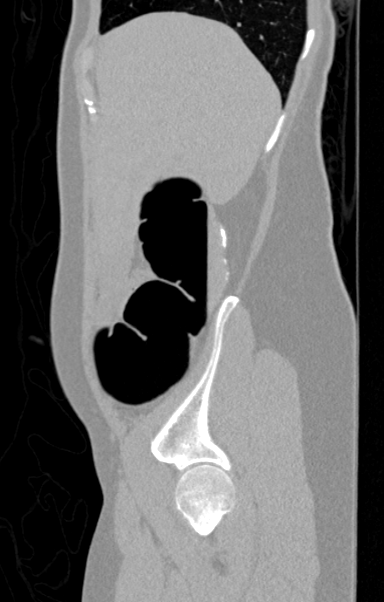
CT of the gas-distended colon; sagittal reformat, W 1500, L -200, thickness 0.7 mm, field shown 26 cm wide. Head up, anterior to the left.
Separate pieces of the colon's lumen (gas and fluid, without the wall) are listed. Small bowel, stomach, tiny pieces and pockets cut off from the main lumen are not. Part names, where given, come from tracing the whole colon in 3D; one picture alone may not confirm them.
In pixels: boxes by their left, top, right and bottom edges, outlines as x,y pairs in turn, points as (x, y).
Patient supine (lying on the back): fluid settles along the posterior wall.
The plane lies 10 cm right of the midline. One piece of colon lumen.
1. Ascending colon near the hepatic flexure: outline (177,178,200,190,192,201,212,207,214,216,205,224,224,227,225,294,206,301,211,311,203,325,196,334,186,333,187,366,178,380,150,400,123,402,100,380,94,352,98,333,107,329,110,337,121,323,147,340,124,312,149,281,166,283,196,301,181,279,159,277,139,236,148,219,140,216,144,197); 4.7 cm wide; fluid fills about 10%, not tagged, about 70 HU, up to 16 mm deep, fluid at (l=207, t=206, r=214, b=218) and (l=206, t=225, r=229, b=302).